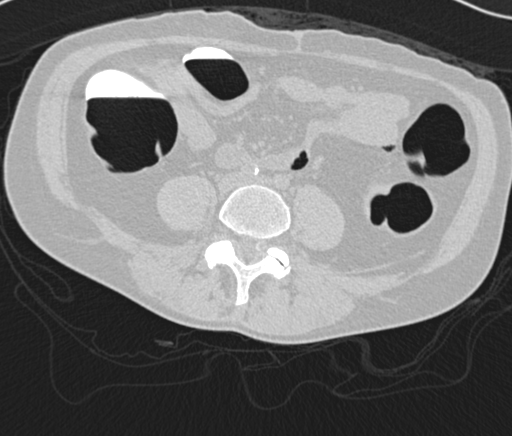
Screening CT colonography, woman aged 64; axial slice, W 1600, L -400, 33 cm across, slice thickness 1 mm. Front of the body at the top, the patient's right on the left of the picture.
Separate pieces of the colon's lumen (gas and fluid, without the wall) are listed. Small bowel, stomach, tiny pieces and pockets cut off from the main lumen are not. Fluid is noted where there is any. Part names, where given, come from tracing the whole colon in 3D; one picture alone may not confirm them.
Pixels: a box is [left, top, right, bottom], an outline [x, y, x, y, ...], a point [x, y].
Patient prone (face down): fluid settles along the anterior wall.
Height: at the top of the iliac crests. 4 separate pieces of colon lumen.
1. Cecum near the ascending colon, on the patient's right: [87, 71, 176, 171]; 4.5 cm wide; 25% of it is fluid, tagged (950 HU), up to 19 mm deep, fluid at [87, 71, 164, 100].
2. Transverse colon, near the midline: [184, 48, 247, 99]; 2.5 cm wide; 20% of it is fluid, tagged (1090 HU), up to 10 mm deep, fluid at [184, 48, 231, 62].
3. Descending colon near the sigmoid colon, on the patient's left: [371, 183, 431, 231]; 2.8 cm wide.
4. Transverse colon, on the patient's left: [403, 104, 469, 174]; 3.1 cm wide.